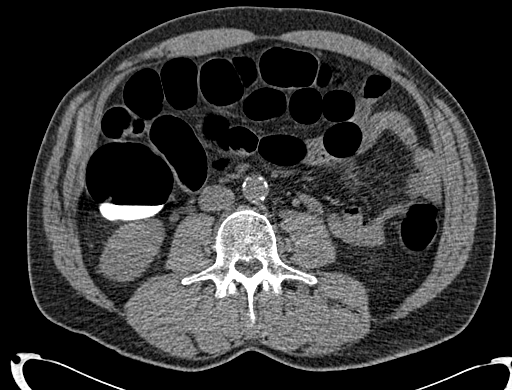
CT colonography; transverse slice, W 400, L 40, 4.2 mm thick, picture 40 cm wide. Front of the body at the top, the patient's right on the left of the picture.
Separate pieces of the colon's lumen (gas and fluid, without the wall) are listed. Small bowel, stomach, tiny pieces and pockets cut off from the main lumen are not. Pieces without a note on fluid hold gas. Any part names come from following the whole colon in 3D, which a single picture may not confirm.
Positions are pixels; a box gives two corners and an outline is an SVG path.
Position: supine (lying on the back), as the fluid layers on the back side.
The slice lies about 4 cm above the iliac crests. 5 separate pieces of colon lumen.
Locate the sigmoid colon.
Near the midline, x1=201 y1=60 x2=241 y2=103, 2.5 cm wide; near the midline, outline M235 59L240 61L244 60L251 64L253 75L247 81L242 75L234 60Z, 1.0 cm wide; on the patient's left, x1=261 y1=49 x2=315 y2=85, 2.8 cm wide.
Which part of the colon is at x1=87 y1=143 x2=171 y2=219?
Ascending colon, 4.5 cm wide, 15% of it is fluid, contrast-tagged, about 720 HU, up to 14 mm deep, fluid at x1=111 y1=202 x2=161 y2=219.
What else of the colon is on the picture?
Descending colon, on the patient's left, x1=402 y1=206 x2=434 y2=246, 2.2 cm wide.